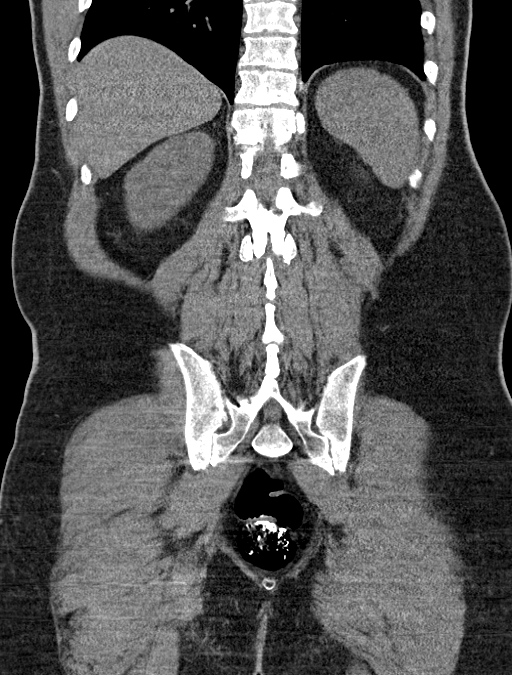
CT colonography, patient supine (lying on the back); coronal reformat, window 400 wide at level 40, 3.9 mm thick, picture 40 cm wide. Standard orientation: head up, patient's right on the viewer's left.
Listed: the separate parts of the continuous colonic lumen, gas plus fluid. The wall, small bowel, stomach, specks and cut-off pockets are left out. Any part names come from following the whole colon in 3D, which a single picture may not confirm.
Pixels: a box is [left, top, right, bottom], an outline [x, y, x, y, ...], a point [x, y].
One piece of colon lumen.
1. Colon, near the midline: outline [257, 473, 262, 473, 264, 479, 278, 484, 279, 487, 276, 490, 269, 491, 263, 496, 264, 498, 272, 499, 284, 496, 295, 502, 299, 512, 295, 524, 290, 524, 290, 518, 282, 518, 266, 512, 256, 514, 254, 510, 250, 510, 253, 513, 252, 515, 247, 514, 245, 517, 242, 513, 237, 512, 237, 502, 246, 483, 255, 475, 254, 479, 263, 478, 260, 475, 258, 476]; 1.8 cm wide; almost all gas.